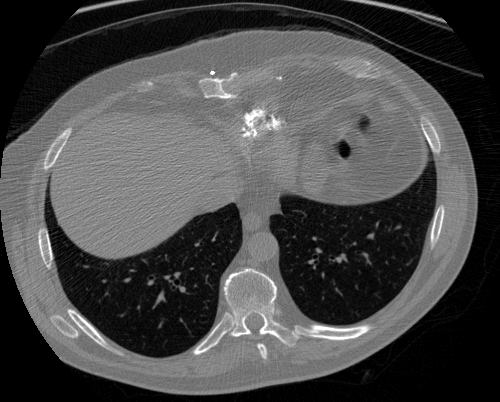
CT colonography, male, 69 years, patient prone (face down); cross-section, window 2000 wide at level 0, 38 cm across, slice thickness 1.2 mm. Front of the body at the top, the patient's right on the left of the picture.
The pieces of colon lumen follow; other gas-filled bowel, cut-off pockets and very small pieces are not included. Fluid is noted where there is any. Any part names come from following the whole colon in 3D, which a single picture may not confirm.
In pixels: boxes by their left, top, right and bottom edges, outlines as x,y pairs in turn, points as (x, y).
Height: about 21 cm above the iliac crests. One piece of colon lumen.
1. Left colic (splenic) flexure, on the patient's left: (l=339, t=142, r=349, b=156); 0.7 cm wide.